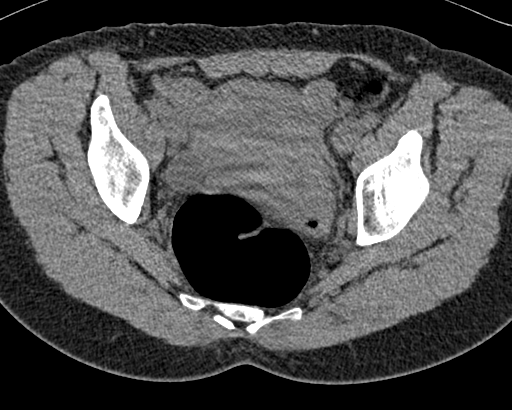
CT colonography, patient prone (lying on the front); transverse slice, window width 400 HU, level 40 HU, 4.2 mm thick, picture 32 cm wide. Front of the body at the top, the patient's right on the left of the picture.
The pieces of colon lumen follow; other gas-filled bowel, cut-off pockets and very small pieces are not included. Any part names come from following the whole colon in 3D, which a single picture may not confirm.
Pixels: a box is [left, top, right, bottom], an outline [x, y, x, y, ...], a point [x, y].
The slice lies about 13 cm below the top of the iliac crests. Colon lumen: one piece.
| Part | Side | Place | Width | Content |
| --- | --- | --- | --- | --- |
| rectum near the sigmoid colon | across the midline | [173, 198, 308, 305] | 4.4 cm | filled with gas |